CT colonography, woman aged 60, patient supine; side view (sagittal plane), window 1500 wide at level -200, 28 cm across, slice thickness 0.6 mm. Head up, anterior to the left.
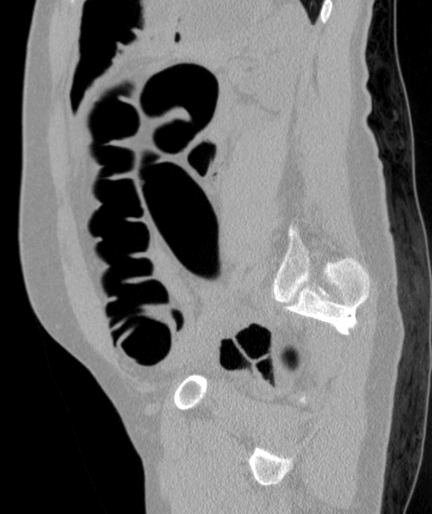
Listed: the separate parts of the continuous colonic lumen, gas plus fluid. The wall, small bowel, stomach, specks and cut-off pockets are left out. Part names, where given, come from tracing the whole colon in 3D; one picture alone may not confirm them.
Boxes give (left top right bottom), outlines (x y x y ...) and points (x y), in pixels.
The plane lies 6 cm left of the midline. The open lumen of the colon shows in 3 places.
| Part | Place | Width | Content |
| --- | --- | --- | --- |
| transverse colon | outline (120 89 126 93 116 99 133 107 138 125 133 134 101 145 130 151 131 166 102 179 131 180 142 212 124 220 143 223 148 233 145 249 127 255 148 259 149 275 120 282 156 281 167 294 165 302 140 303 135 313 169 332 167 352 151 365 122 346 135 325 114 343 113 332 128 318 111 325 107 306 118 297 104 286 111 266 97 250 103 238 90 230 103 204 95 188 104 166 94 154 90 117 98 102) | 2.5 cm | no fluid |
| sigmoid colon | outline (148 155 156 157 150 165 168 162 180 167 208 201 217 231 217 268 211 276 184 265 159 230 144 195 145 181 140 171) | 3.6 cm | gas-filled, no fluid |
| sigmoid colon | outline (183 64 197 65 210 72 216 81 216 99 207 123 181 149 169 152 156 144 156 131 176 120 190 122 192 116 182 105 171 106 158 115 147 114 141 96 151 77) | 2.8 cm | filled with gas |